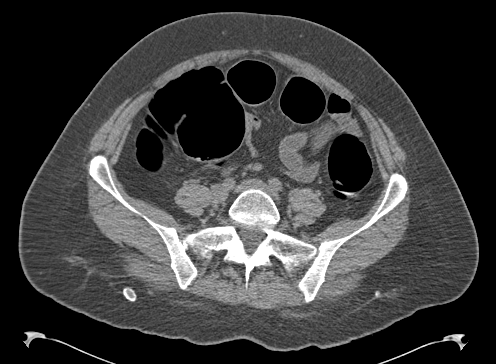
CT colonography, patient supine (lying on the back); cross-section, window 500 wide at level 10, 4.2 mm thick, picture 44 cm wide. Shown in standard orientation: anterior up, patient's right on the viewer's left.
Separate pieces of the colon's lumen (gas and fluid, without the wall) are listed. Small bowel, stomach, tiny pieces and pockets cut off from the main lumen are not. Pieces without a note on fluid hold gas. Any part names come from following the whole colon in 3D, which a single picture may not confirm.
Positions are pixels; a box gives two corners and an outline is an SVG path.
The slice lies about 3 cm below the top of the iliac crests. 5 separate pieces of colon lumen.
1. Sigmoid colon, on the patient's right: x1=138 y1=131 x2=159 y2=168; 1.8 cm wide.
2. Cecum, on the patient's right: x1=150 y1=68 x2=243 y2=157; 5.0 cm wide.
3. Sigmoid colon, near the midline: x1=228 y1=61 x2=274 y2=102; 3.4 cm wide.
4. Sigmoid colon, on the patient's left: x1=281 y1=78 x2=323 y2=122; 3.5 cm wide.
5. Junction of the sigmoid and descending colon, on the patient's left: x1=329 y1=136 x2=370 y2=188; 3.3 cm wide.